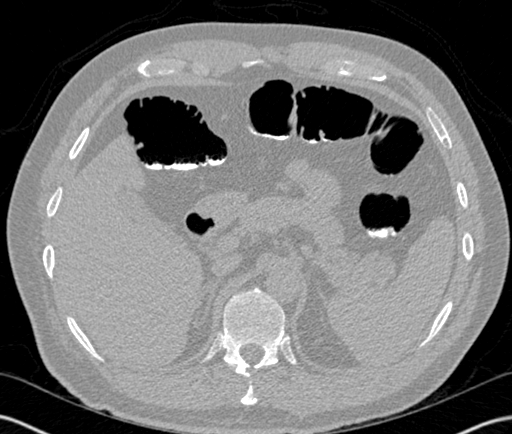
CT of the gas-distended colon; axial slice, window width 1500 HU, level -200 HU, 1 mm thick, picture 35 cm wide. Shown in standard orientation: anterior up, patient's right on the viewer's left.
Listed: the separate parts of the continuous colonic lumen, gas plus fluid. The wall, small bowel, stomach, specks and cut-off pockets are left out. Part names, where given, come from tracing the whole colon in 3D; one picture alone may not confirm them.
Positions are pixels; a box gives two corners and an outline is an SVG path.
Position: supine (face up), as the fluid layers on the posterior side.
Level: about 18 cm above the top of the iliac crests. The open lumen of the colon shows in 6 places.
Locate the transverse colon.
On the patient's right, x1=124 y1=96 x2=226 y2=169, 4.1 cm wide, 10% of it is fluid, tagged (800 HU), up to 8 mm deep, fluid at x1=146 y1=158 x2=223 y2=169; near the midline, x1=250 y1=80 x2=292 y2=139, 2.8 cm wide, about 5% fluid, contrast-tagged, about 620 HU, up to 5 mm deep, fluid at x1=260 y1=133 x2=287 y2=139; on the patient's left, x1=296 y1=86 x2=372 y2=140, 3.1 cm wide, gas, with bright residue at its wall; on the patient's left, x1=369 y1=113 x2=386 y2=133, 0.5 cm wide, gas only; on the patient's left, outline M392 117L404 118L413 122L417 127L416 133L421 136L422 142L399 171L386 173L380 172L376 168L371 156V146L374 142L375 145L378 144L396 123L394 121L384 127Z, 2.4 cm wide, gas-filled, no fluid.
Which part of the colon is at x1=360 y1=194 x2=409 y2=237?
Descending colon near the left colic (splenic) flexure, 2.6 cm wide, 15% of it is fluid, contrast-tagged, about 590 HU, up to 8 mm deep, fluid at x1=368 y1=226 x2=396 y2=237.